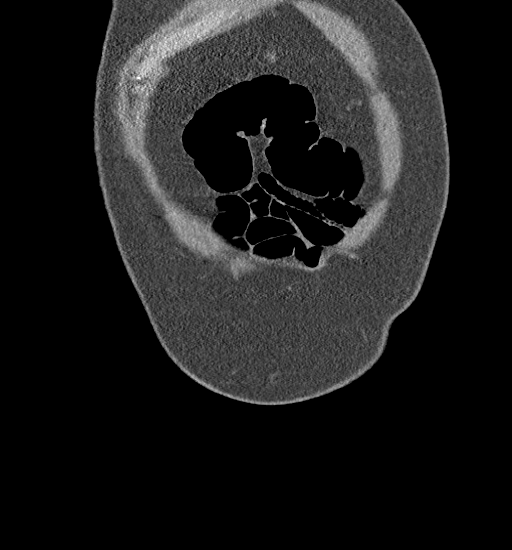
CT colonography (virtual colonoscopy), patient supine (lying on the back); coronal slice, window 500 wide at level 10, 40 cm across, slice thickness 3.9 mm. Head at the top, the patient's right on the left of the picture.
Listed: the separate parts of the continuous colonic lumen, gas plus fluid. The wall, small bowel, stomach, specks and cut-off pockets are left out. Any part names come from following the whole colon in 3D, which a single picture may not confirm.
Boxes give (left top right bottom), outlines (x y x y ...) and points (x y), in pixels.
One piece of colon lumen.
1. Transverse colon, across the midline: outline (264 77 285 80 289 86 297 85 308 92 314 115 302 122 315 124 318 133 305 150 310 152 324 138 337 143 342 154 353 153 360 178 354 195 345 194 346 184 337 195 330 194 330 187 324 194 315 195 278 178 266 153 276 137 265 132 267 116 260 119 256 133 247 134 243 128 234 131 246 143 251 167 248 180 235 190 218 190 209 183 196 164 198 157 185 148 186 128 217 95); 3.9 cm wide; gas-filled, no fluid.